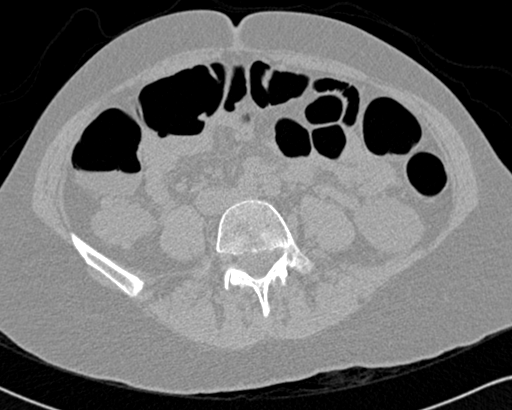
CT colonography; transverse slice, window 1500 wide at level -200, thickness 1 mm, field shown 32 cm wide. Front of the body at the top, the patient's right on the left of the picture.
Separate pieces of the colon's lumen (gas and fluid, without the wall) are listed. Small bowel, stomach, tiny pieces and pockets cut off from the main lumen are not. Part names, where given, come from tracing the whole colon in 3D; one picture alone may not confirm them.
Boxes give (left top right bottom), outlines (x y x y ...) and points (x y), in pixels.
Position: supine (lying on the back), as the fluid layers on the back side.
Level: at the iliac crests. 4 separate pieces of colon lumen.
| Part | Side | Place | Width | Content |
| --- | --- | --- | --- | --- |
| ascending colon | on the patient's right | (72 109 141 194) | 4.0 cm | fluid fills about 30%, untagged (10 HU), up to 18 mm deep, fluid at (73 167 141 194) |
| transverse colon | on the patient's right | outline (215 63 223 69 221 98 211 114 203 111 196 116 203 122 202 151 188 155 184 141 171 138 169 132 160 136 147 124 139 96 146 86 199 65 219 83 211 65) | 3.5 cm | 10% of it is fluid, untagged (40 HU), up to 15 mm deep, fluid at (170 132 202 155) |
| transverse colon | on the patient's left | (364 98 420 154) | 3.1 cm | gas-filled, no fluid |
| junction of the sigmoid and descending colon | on the patient's left | (407 153 445 194) | 2.2 cm | gas only |
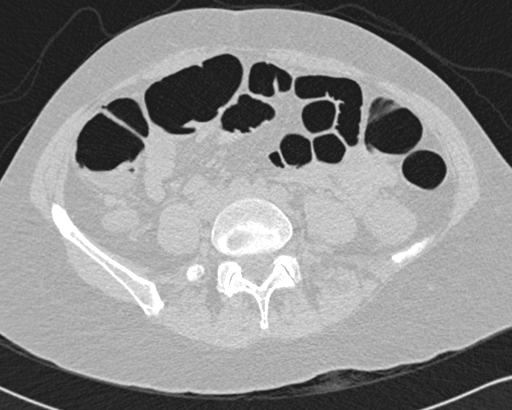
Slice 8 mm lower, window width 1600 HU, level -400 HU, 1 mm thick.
The open lumen of the colon shows in 5 places.
| Part | Side | Place | Width | Content |
| --- | --- | --- | --- | --- |
| ascending colon | on the patient's right | (76 114 143 170) | 3.1 cm | filled with gas |
| ascending colon | on the patient's right | outline (126 98 134 101 140 110 147 126 147 134 145 136 124 120 119 118 109 109 103 107 106 107 115 100) | 1.4 cm | no fluid |
| transverse colon | on the patient's right | outline (226 54 238 60 240 81 213 117 186 121 180 126 193 129 187 133 170 132 152 120 145 94 154 83 192 66 202 68 206 60) | 3.2 cm | gas-filled, no fluid |
| transverse colon | on the patient's left | (365 108 421 153) | 2.6 cm | gas-filled, no fluid |
| junction of the sigmoid and descending colon | on the patient's left | (403 151 445 188) | 2.2 cm | no fluid |
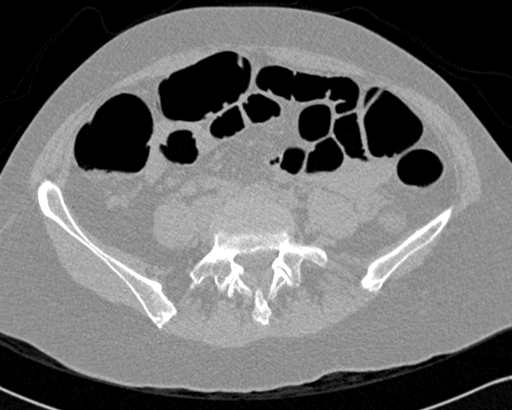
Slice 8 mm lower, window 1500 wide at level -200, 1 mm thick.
Colon lumen: 4 pieces.
| Part | Side | Place | Width | Content |
| --- | --- | --- | --- | --- |
| ascending colon | on the patient's right | (75 94 151 171) | 3.7 cm | filled with gas |
| transverse colon | on the patient's right | (159 52 250 120) | 3.1 cm | no fluid |
| transverse colon | on the patient's left | (364 91 421 156) | 3.1 cm | no fluid |
| junction of the sigmoid and descending colon | on the patient's left | (398 150 441 185) | 2.2 cm | filled with gas |